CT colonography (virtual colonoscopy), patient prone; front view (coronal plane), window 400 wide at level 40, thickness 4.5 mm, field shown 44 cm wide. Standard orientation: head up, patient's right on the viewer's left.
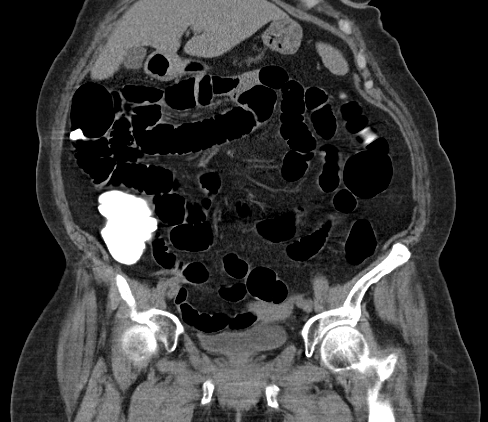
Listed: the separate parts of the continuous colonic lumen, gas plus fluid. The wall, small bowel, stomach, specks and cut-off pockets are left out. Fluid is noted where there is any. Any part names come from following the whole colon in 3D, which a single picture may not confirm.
Pixels: a box is [left, top, right, bottom], an outline [x, y, x, y, ...], a point [x, y].
9 separate pieces of colon lumen.
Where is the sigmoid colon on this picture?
Near the midline, outline [259, 268, 268, 269, 273, 272, 273, 281, 275, 283, 280, 282, 285, 288, 285, 295, 280, 301, 275, 302, 274, 300, 276, 296, 275, 290, 268, 296, 268, 300, 261, 298, 250, 291, 248, 287, 249, 277, 253, 271], 2.3 cm wide.
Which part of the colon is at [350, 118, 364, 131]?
Splenic flexure running into the transverse colon, 1.0 cm wide, gas, with bright residue at its wall.
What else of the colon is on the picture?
Transverse colon near the right colic (hepatic) flexure, on the patient's right, outline [76, 128, 80, 129, 81, 133, 90, 139, 84, 141, 81, 144, 75, 144, 72, 141, 70, 135], 1.1 cm wide, filled with fluid, tagged bright, near 1370 HU.
Transverse colon, on the patient's right, [72, 85, 112, 136], 3.4 cm wide.
Cecum, on the patient's right, [99, 193, 156, 263], 3.8 cm wide, fluid-filled, almost no gas, tagged (1220 HU).
Transverse colon, on the patient's left, [344, 152, 391, 196], 3.2 cm wide.
Splenic flexure, on the patient's left, [345, 105, 356, 114], 0.8 cm wide.
Junction of the sigmoid and descending colon, on the patient's left, outline [361, 220, 368, 223, 374, 240, 370, 248, 370, 252, 367, 255, 364, 255, 358, 261, 353, 262, 350, 258, 353, 258, 355, 255, 352, 249, 350, 247, 347, 247, 347, 243, 355, 223], 2.2 cm wide.
Transverse colon near the splenic flexure, on the patient's left, [368, 139, 386, 150], 1.0 cm wide, gas, with bright residue at its wall.